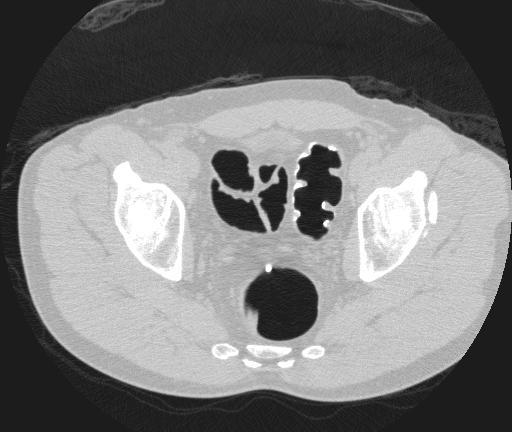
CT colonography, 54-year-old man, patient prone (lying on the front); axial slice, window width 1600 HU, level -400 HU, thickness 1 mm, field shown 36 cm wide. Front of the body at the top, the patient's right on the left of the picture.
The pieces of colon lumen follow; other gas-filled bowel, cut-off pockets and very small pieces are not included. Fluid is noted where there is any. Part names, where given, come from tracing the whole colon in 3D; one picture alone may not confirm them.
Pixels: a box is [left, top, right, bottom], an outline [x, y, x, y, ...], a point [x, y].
The slice lies about 13 cm below the iliac crests. The open lumen of the colon shows in 2 places.
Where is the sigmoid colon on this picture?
On the patient's left, [295, 143, 340, 238], 1.9 cm wide, about 5% fluid, tagged bright, near 480 HU, up to 5 mm deep, fluid at [325, 146, 338, 152] and [299, 152, 309, 159].
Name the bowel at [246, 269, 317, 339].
Rectum, 4.2 cm wide.